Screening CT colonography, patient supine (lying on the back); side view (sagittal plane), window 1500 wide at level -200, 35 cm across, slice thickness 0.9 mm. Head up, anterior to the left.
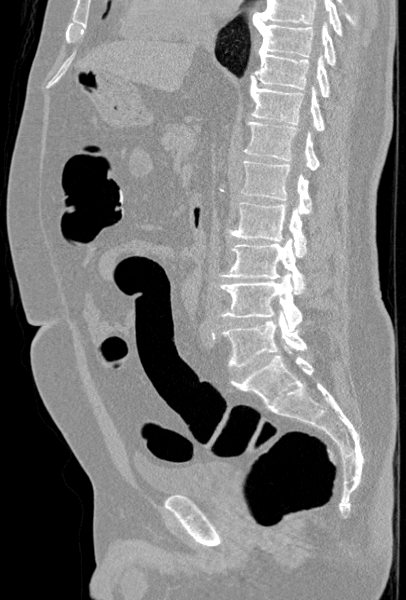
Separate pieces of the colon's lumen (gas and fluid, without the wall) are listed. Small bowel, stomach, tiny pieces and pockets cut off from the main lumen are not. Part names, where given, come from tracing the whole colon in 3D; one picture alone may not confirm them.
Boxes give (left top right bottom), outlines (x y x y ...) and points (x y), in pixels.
The plane lies in the midline. 7 separate pieces of colon lumen.
1. Transverse colon: (61 155 124 242); 3.8 cm wide; under 5% fluid, tagged (400 HU), up to 5 mm deep, fluid at (118 195 123 202).
2. Sigmoid colon: (101 337 127 360); 2.0 cm wide; gas only.
3. Sigmoid colon: outline (130 257 146 258 163 269 169 282 171 340 177 355 200 383 208 383 225 402 206 442 198 441 190 424 160 395 144 369 136 337 136 299 143 293 124 292 114 277 117 266); 3.7 cm wide; no fluid.
4. Sigmoid colon: outline (147 424 173 431 186 439 191 443 192 450 194 451 191 452 190 458 182 461 174 461 156 456 148 447 148 439 142 433 143 428); 2.5 cm wide; no fluid.
5. Sigmoid colon: outline (239 405 247 406 259 414 255 429 241 453 234 456 219 456 212 450 214 448 212 447 227 425 232 409); 2.4 cm wide; gas-filled, no fluid.
6. Rectum: (245 432 335 525); 6.1 cm wide; gas only.
7. Sigmoid colon near the rectum: outline (266 423 268 423 274 428 275 431 266 440 256 445 257 440); 1.0 cm wide; gas only.